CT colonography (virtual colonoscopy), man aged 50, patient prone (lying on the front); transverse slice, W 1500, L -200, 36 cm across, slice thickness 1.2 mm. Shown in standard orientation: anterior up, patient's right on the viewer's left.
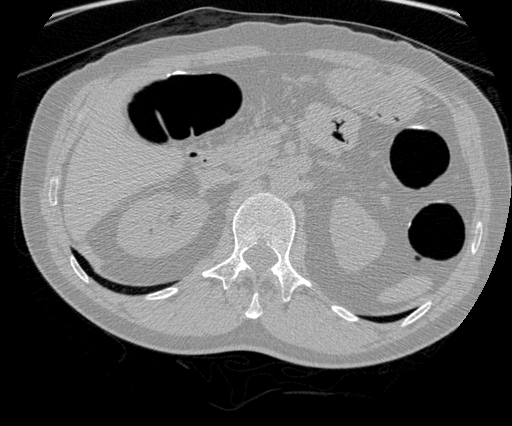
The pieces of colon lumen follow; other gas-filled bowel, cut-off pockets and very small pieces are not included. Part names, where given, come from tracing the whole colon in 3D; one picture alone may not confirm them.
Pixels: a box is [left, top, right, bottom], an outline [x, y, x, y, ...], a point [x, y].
The slice lies about 12 cm above the iliac crests. The open lumen of the colon shows in 3 places.
1. Loop of colon, on the patient's right: [128, 70, 241, 142]; 3.8 cm wide; under 5% fluid, contrast-tagged, about 380 HU, up to 6 mm deep, fluid at [168, 70, 193, 77].
2. Loop of colon, on the patient's left: [390, 129, 449, 187]; 3.7 cm wide; gas, with bright residue at its wall.
3. Loop of colon, on the patient's left: [409, 204, 464, 259]; 3.7 cm wide; filled with gas.